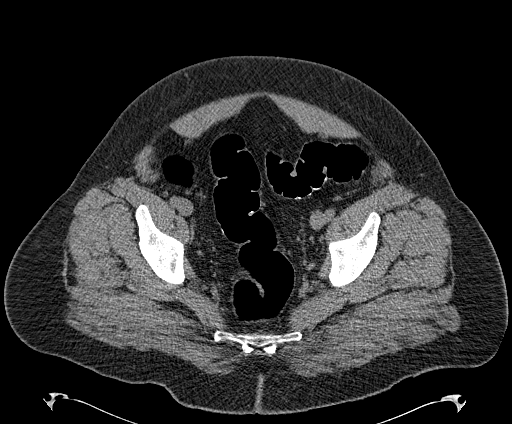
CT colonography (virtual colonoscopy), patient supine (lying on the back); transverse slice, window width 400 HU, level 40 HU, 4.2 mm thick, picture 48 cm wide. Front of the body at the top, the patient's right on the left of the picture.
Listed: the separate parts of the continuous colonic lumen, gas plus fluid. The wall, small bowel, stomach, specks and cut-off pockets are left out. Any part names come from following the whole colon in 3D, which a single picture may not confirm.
Boxes give (left top right bottom), outlines (x y x y ...) and points (x y), in pixels.
Level: about 12 cm below the top of the iliac crests. The open lumen of the colon shows in 3 places.
Cecum, on the patient's right, at (166 159 191 181): 1.9 cm wide, no fluid. Stretch from the rectum to the sigmoid colon, near the midline, at outline (229 137 241 141 242 146 235 153 248 153 258 172 258 187 248 191 257 194 258 206 246 215 250 218 260 213 269 222 274 239 270 250 280 254 292 270 290 290 272 315 241 317 235 302 241 282 253 285 262 301 266 289 252 268 240 259 242 248 252 239 230 238 217 216 215 189 219 181 229 176 216 174 212 152 217 143): 3.4 cm wide, no fluid. Sigmoid colon, on the patient's left, at outline (315 143 335 148 356 148 363 158 358 175 352 173 348 179 337 180 333 175 328 175 329 168 323 164 320 171 324 176 322 181 318 186 310 183 309 192 302 196 287 196 283 189 276 191 269 177 267 157 278 158 279 165 286 163 291 166 288 175 294 179 298 176 299 161 306 164 301 155 305 146): 2.8 cm wide, gas-filled; some tagged residue lies along the wall.